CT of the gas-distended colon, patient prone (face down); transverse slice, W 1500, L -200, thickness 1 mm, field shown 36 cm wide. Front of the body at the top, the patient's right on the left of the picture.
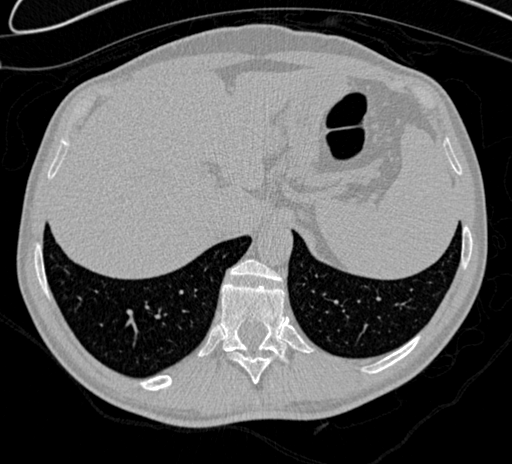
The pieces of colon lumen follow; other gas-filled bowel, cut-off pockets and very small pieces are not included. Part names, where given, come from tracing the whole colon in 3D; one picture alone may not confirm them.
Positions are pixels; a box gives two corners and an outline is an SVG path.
The slice lies about 16 cm above the iliac crests. The open lumen of the colon shows in 2 places.
| Part | Side | Place | Width | Content |
| --- | --- | --- | --- | --- |
| left colic (splenic) flexure | on the patient's left | x1=327 y1=93 x2=365 y2=127 | 1.9 cm | filled with gas |
| left colic (splenic) flexure | on the patient's left | x1=327 y1=128 x2=363 y2=158 | 2.0 cm | filled with gas |